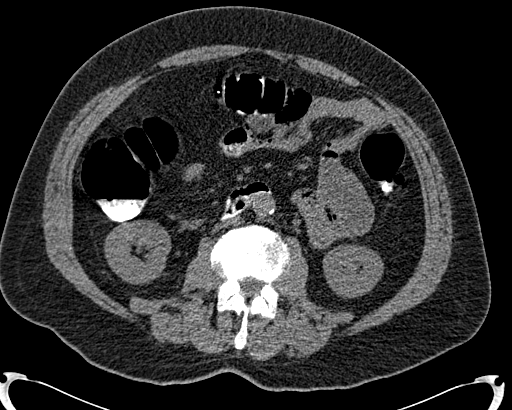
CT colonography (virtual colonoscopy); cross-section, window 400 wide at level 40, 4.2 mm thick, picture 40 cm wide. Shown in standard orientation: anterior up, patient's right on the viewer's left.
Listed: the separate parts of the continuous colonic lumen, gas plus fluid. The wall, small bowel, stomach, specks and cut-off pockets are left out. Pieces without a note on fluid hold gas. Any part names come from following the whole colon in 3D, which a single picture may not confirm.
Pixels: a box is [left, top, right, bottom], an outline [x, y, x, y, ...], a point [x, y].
The fluid lies against the back wall of the bowel, so the patient is supine (lying on the back).
Height: about 5 cm above the iliac crests. 6 separate pieces of colon lumen.
| Part | Side | Place | Width | Content |
| --- | --- | --- | --- | --- |
| ascending colon | on the patient's right | outline [111, 139, 123, 145, 147, 180, 145, 200, 139, 212, 125, 223, 111, 219, 84, 182, 84, 166, 88, 157, 96, 153, 104, 153, 106, 159, 109, 157, 117, 146, 114, 142, 109, 143] | 4.2 cm | about 25% fluid, contrast-tagged, about 600 HU, up to 21 mm deep, fluid at [96, 197, 145, 223] |
| ascending colon near the cecum | on the patient's right | outline [132, 129, 140, 130, 143, 133, 157, 160, 157, 164, 155, 166, 152, 166, 146, 162, 128, 142, 127, 133] | 1.3 cm | gas |
| cecum-ascending junction | on the patient's right | outline [152, 120, 162, 123, 167, 127, 173, 136, 174, 146, 172, 152, 167, 158, 162, 158, 153, 140, 146, 130, 147, 122] | 1.6 cm | gas |
| transverse colon | near the midline | [226, 76, 260, 112] | 1.9 cm | gas-filled; some tagged residue lies along the wall |
| transverse colon | near the midline | [263, 81, 283, 111] | 1.4 cm | gas-filled; some tagged residue lies along the wall |
| descending colon | on the patient's left | [361, 135, 403, 175] | 3.0 cm | gas |